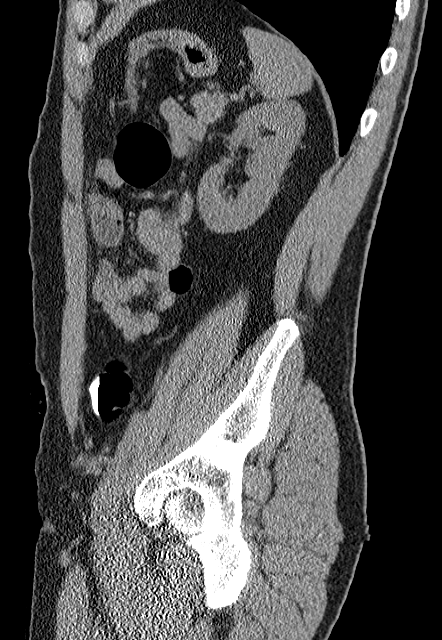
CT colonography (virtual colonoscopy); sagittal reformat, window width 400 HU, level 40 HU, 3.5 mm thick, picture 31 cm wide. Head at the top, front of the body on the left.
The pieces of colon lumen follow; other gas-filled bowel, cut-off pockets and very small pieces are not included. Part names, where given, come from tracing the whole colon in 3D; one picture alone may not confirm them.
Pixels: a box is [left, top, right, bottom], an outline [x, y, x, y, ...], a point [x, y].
Position: prone (face down), as the fluid layers on the anterior side.
The plane lies 7 cm left of the midline. Colon lumen: 2 pieces.
| Part | Place | Width | Content |
| --- | --- | --- | --- |
| sigmoid colon | outline [115, 366, 126, 376, 130, 387, 125, 390, 128, 396, 127, 401, 124, 404, 115, 402, 110, 406, 108, 411, 109, 414, 112, 414, 105, 417, 100, 412, 95, 412, 90, 388, 93, 382, 102, 375, 116, 376, 118, 373, 111, 369] | 2.1 cm | 20% of it is fluid, tagged (1100 HU), up to 8 mm deep, fluid at [90, 378, 101, 413] |
| transverse colon | [115, 123, 169, 186] | 3.5 cm | gas-filled, no fluid |